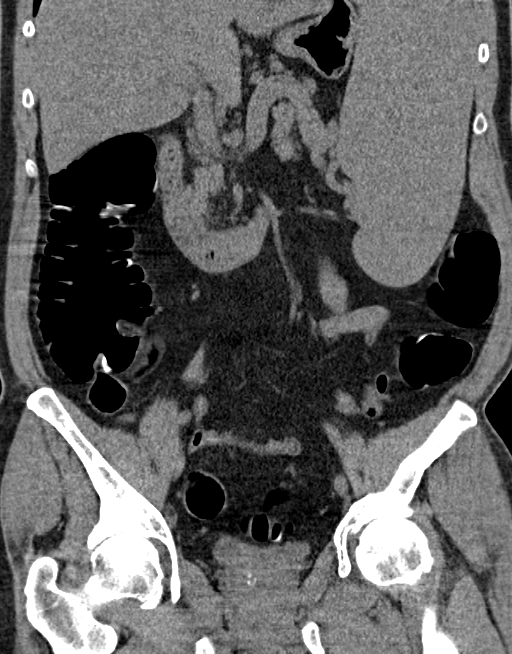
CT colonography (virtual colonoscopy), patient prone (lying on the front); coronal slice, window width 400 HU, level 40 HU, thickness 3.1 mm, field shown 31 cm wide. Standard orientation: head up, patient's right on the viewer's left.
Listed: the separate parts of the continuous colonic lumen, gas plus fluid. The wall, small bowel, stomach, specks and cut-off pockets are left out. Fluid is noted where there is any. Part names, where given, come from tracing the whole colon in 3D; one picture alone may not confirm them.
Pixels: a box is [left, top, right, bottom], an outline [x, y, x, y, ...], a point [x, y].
The open lumen of the colon shows in 5 places.
Colon, on the patient's right, at outline [133, 134, 153, 147, 152, 182, 135, 200, 105, 198, 93, 213, 99, 222, 114, 220, 104, 230, 128, 233, 129, 244, 105, 245, 102, 252, 126, 254, 109, 258, 109, 266, 138, 267, 140, 280, 125, 284, 146, 285, 149, 301, 135, 307, 152, 311, 139, 320, 125, 315, 112, 320, 120, 338, 136, 338, 124, 368, 115, 368, 98, 350, 89, 376, 76, 381, 53, 355, 55, 341, 46, 337, 40, 314, 44, 302, 68, 302, 65, 296, 40, 296, 42, 285, 76, 283, 41, 280, 45, 258, 67, 260, 47, 253, 47, 246, 79, 250, 82, 245, 49, 239, 50, 223, 63, 224, 52, 216, 54, 210, 70, 215, 82, 209, 53, 201, 51, 178, 68, 173, 69, 166, 109, 140]: 3.7 cm wide, gas, with bright residue at its wall. Colon, on the patient's right, at [189, 479, 221, 516]: 1.7 cm wide. Colon, near the midline, at [253, 517, 266, 539]: 0.8 cm wide. Colon, on the patient's left, at [402, 336, 470, 386]: 2.5 cm wide. Colon, on the patient's left, at [432, 233, 498, 325]: 3.0 cm wide.